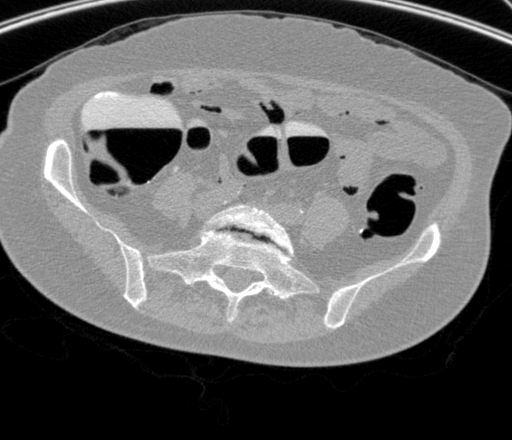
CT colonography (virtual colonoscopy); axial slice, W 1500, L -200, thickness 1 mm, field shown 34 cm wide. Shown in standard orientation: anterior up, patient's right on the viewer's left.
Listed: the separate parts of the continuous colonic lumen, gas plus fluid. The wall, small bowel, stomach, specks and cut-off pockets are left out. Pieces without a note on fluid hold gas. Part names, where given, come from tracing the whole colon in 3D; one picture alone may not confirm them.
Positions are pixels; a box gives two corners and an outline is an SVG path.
The fluid lies against the anterior wall of the bowel, so the patient is prone (lying on the front).
Height: about 3 cm below the top of the iliac crests. The open lumen of the colon shows in 5 places.
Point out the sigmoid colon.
Near the midline, outline M267 127H271L278 132V135L273 137L276 147V168L272 171L266 170L262 173L247 174L240 169L238 161L242 157L253 167L259 166L248 144L255 137L254 135L257 132L263 131Z, 1.7 cm wide, about 15% fluid, tagged bright, near 250 HU, up to 7 mm deep, fluid at x1=254 y1=127 x2=278 y2=137; on the patient's left, x1=287 y1=121 x2=328 y2=165, 2.6 cm wide, 35% of it is fluid, tagged (260 HU), up to 12 mm deep, fluid at x1=287 y1=121 x2=326 y2=138.
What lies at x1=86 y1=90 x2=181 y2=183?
Cecum, 5.0 cm wide, 50% of it is fluid, contrast-tagged, about 270 HU, up to 28 mm deep, fluid at x1=86 y1=90 x2=181 y2=131.
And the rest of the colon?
Ascending colon, on the patient's right, x1=90 y1=162 x2=117 y2=183, 1.2 cm wide.
Junction of the sigmoid and descending colon, on the patient's left, outline M392 175H404L413 179L411 187L413 194L404 190L397 192L400 198L413 204L412 217L408 225L398 234L382 235L372 231L369 236L364 237L363 232L371 227L369 221H377L380 214L377 210L367 207L368 201L376 188Z, 2.1 cm wide.